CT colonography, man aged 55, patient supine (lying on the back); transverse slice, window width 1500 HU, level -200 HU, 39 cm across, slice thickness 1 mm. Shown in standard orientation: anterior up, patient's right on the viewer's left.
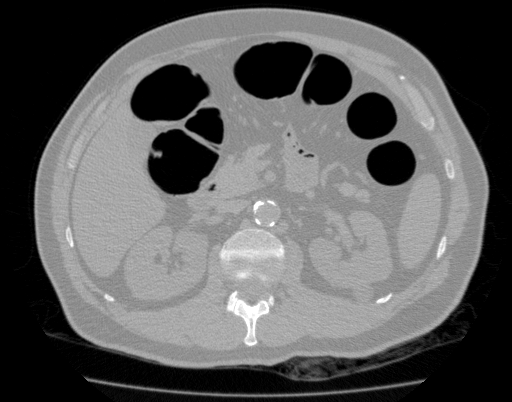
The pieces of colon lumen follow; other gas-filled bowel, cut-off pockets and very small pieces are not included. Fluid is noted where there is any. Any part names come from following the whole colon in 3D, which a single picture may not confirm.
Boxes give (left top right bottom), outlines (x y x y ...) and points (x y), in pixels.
Height: about 10 cm above the top of the iliac crests. Colon lumen: 7 pieces.
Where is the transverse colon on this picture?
On the patient's right, (131 65 208 120), 4.0 cm wide; near the midline, (235 42 311 98), 4.0 cm wide; on the patient's left, (303 55 351 103), 3.1 cm wide; splenic flexure running into the transverse colon, on the patient's left, (347 93 395 138), 3.3 cm wide.
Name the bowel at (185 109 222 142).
Hepatic flexure, 2.0 cm wide.
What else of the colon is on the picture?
Ascending colon near the hepatic flexure, on the patient's right, (149 130 217 193), 3.5 cm wide.
Descending colon near the splenic flexure, on the patient's left, (367 141 414 184), 3.2 cm wide.